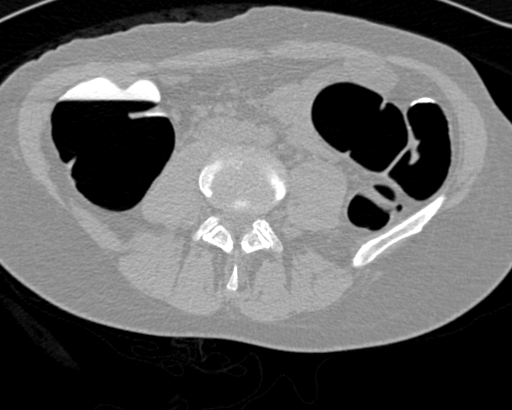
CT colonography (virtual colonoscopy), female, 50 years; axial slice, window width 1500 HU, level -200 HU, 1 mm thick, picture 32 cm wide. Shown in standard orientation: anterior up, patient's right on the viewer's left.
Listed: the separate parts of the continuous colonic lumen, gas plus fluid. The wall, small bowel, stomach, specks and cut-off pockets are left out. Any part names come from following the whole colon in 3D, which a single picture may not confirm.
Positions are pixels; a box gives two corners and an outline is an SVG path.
Position: prone, as the fluid layers on the anterior side.
The slice lies about 1 cm below the top of the iliac crests. The open lumen of the colon shows in 5 places.
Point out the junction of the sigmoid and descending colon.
On the patient's left, x1=348 y1=196 x2=388 y2=229, 1.8 cm wide, gas-filled, no fluid; on the patient's left, x1=375 y1=186 x2=393 y2=199, 0.5 cm wide, gas only.
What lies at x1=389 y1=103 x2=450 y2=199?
Sigmoid colon, 2.2 cm wide, gas-filled; some tagged residue lies along the wall.
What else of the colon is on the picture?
Stretch from the ascending colon to the cecum, on the patient's right, x1=51 y1=77 x2=173 y2=210, 5.1 cm wide, fluid fills about 15%, tagged bright, near 630 HU, up to 17 mm deep, fluid at x1=58 y1=77 x2=158 y2=103 and x1=148 y1=113 x2=165 y2=117.
Sigmoid colon, on the patient's left, x1=312 y1=83 x2=406 y2=170, 4.0 cm wide, no fluid.